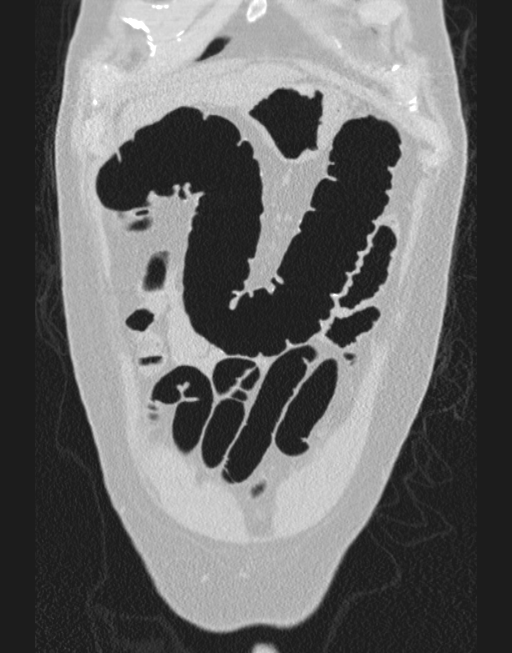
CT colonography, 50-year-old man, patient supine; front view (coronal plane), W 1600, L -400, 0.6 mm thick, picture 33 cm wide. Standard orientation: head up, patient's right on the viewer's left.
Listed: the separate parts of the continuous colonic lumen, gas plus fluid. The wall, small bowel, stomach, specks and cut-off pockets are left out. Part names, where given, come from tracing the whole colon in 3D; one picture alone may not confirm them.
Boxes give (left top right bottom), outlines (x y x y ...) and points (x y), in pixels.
One piece of colon lumen.
1. Transverse colon running into the right colic (hepatic) flexure, across the midline: outline (180 107 198 110 204 121 209 116 229 121 238 131 235 144 248 142 257 162 259 231 253 256 246 258 243 287 230 291 231 311 245 293 251 298 264 288 272 295 273 278 284 284 278 268 302 231 306 212 316 210 311 205 316 187 324 179 338 180 328 167 335 164 330 152 343 125 371 116 398 136 399 156 386 166 387 201 370 221 374 227 364 249 355 252 354 269 344 272 338 292 328 293 333 303 328 316 318 318 319 329 306 340 286 337 277 354 227 354 192 325 183 281 203 190 191 191 189 181 173 184 168 195 151 189 145 205 125 210 110 208 98 194 99 172 115 155 122 161 120 147); 4.4 cm wide; filled with gas.